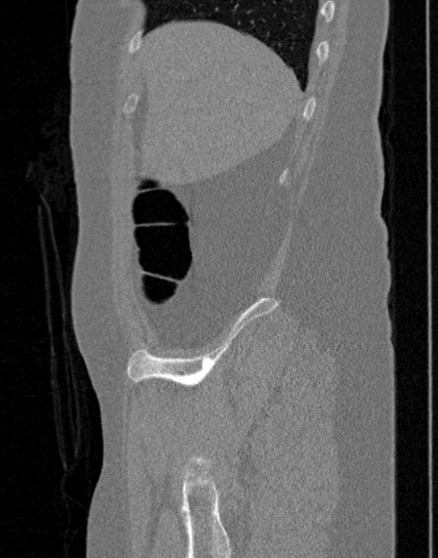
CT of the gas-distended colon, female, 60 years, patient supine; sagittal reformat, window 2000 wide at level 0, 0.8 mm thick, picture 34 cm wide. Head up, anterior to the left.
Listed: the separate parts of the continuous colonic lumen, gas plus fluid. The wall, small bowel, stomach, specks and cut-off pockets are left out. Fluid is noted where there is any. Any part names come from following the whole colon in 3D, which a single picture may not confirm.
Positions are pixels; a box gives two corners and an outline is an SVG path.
The plane lies 9 cm right of the midline. The open lumen of the colon shows in 3 places.
Ascending colon at x1=133 y1=189 x2=193 y2=279: 3.8 cm wide, almost all gas. Ascending colon near the hepatic flexure at x1=140 y1=180 x2=156 y2=188: 0.6 cm wide. Ascending colon at x1=143 y1=275 x2=175 y2=302: 1.7 cm wide.